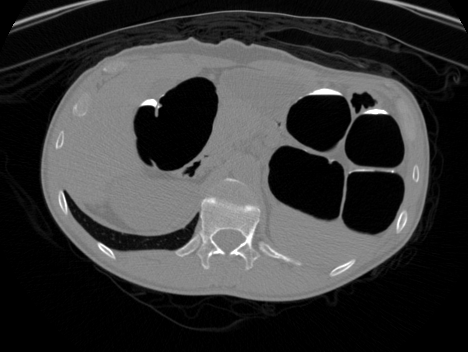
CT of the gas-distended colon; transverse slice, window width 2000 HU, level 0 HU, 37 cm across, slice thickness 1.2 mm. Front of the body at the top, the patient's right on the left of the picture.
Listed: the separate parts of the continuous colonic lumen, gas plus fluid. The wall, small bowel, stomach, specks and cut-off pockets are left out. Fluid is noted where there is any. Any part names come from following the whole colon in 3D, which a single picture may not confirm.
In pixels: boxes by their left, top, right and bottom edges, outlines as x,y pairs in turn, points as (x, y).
Position: prone (lying on the front), as the fluid layers on the anterior side.
Level: about 13 cm above the top of the iliac crests. Colon lumen: 5 pieces.
1. Right colic (hepatic) flexure, on the patient's right: (l=134, t=78, r=217, b=169); 4.8 cm wide; under 5% fluid, contrast-tagged, about 1230 HU, up to 8 mm deep, fluid at (l=139, t=99, r=159, b=108).
2. Transverse colon, on the patient's left: (l=269, t=146, r=343, b=219); 4.4 cm wide.
3. Transverse colon, on the patient's left: (l=287, t=89, r=350, b=150); 4.3 cm wide; fluid fills about 5%, tagged (1230 HU), up to 6 mm deep, fluid at (l=307, t=89, r=340, b=96).
4. Transverse colon near the left colic (splenic) flexure, on the patient's left: (l=342, t=172, r=403, b=233); 4.2 cm wide; gas, with bright residue at its wall.
5. Descending colon, on the patient's left: (l=345, t=109, r=403, b=166); 4.1 cm wide; about 5% fluid, contrast-tagged, about 1620 HU, up to 5 mm deep, fluid at (l=365, t=109, r=388, b=115).